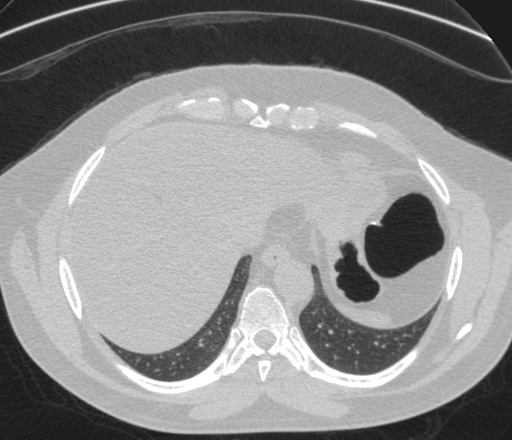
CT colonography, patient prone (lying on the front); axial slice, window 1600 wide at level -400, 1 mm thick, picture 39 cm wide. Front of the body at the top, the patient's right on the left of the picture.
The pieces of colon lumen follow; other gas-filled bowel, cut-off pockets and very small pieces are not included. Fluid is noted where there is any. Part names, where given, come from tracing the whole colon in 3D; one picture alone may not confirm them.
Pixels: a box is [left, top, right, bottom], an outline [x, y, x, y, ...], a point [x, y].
Level: about 24 cm above the top of the iliac crests. The open lumen of the colon shows in one place.
Colon, on the patient's left, at [365, 194, 442, 276]: 4.3 cm wide.